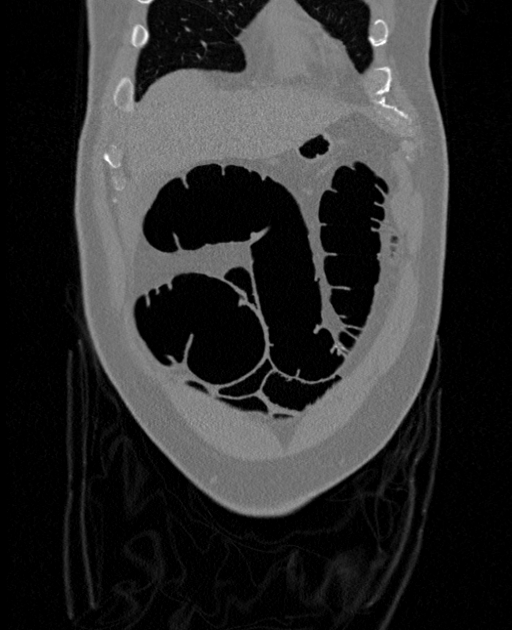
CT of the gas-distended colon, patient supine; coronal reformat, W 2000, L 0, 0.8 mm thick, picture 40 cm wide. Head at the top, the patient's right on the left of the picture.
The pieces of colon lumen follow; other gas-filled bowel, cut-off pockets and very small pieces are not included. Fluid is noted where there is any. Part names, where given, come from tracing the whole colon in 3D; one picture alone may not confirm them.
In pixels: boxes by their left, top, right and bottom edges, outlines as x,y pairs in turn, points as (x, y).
The open lumen of the colon shows in 4 places.
1. Cecum near the ascending colon, on the patient's right: (l=135, t=274, r=264, b=383); 5.5 cm wide.
2. Transverse colon running into the hepatic flexure, across the midline: outline (211,164,220,166,223,176,231,165,256,172,262,181,269,177,296,203,313,280,318,279,321,320,312,332,327,330,333,341,329,352,336,349,343,359,328,376,305,379,299,368,290,375,271,359,274,343,251,248,269,225,246,240,206,242,194,249,183,248,174,232,173,251,147,240,145,217,162,188,179,178,187,190,187,174); 5.2 cm wide.
3. Transverse colon, on the patient's left: (l=319, t=162, r=387, b=326); 3.6 cm wide.
4. Transverse colon, on the patient's left: (l=339, t=332, r=354, b=347); 0.8 cm wide.